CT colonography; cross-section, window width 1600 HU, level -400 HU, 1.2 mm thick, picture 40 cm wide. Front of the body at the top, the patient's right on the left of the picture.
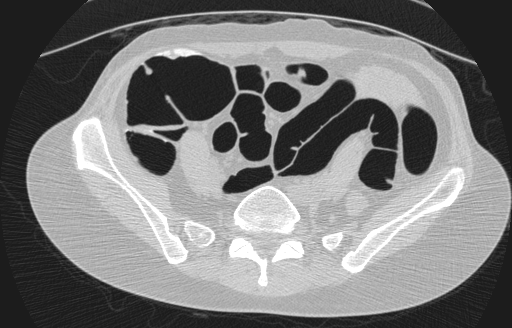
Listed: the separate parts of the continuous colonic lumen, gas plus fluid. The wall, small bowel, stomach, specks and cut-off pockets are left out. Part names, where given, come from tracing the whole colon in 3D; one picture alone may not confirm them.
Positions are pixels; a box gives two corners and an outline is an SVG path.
The fluid lies against the anterior wall of the bowel, so the patient is prone.
The slice lies about 2 cm below the iliac crests. The open lumen of the colon shows in 4 places.
| Part | Side | Place | Width | Content |
| --- | --- | --- | --- | --- |
| ascending colon near the cecum | on the patient's right | outline M127 132L156 138L164 143H170L174 149V159L170 168L165 173L158 174L145 167L132 151L127 139Z | 2.4 cm | filled with gas |
| cecum near the ascending colon | on the patient's right | x1=127 y1=49 x2=234 y2=125 | 4.6 cm | about 5% fluid, tagged (310 HU), up to 9 mm deep, fluid at x1=155 y1=49 x2=199 y2=59 |
| cecum-ascending junction | on the patient's right | x1=154 y1=128 x2=185 y2=140 | 0.7 cm | gas-filled, no fluid |
| sigmoid colon near the descending colon | on the patient's left | x1=402 y1=108 x2=436 y2=173 | 2.6 cm | filled with gas |